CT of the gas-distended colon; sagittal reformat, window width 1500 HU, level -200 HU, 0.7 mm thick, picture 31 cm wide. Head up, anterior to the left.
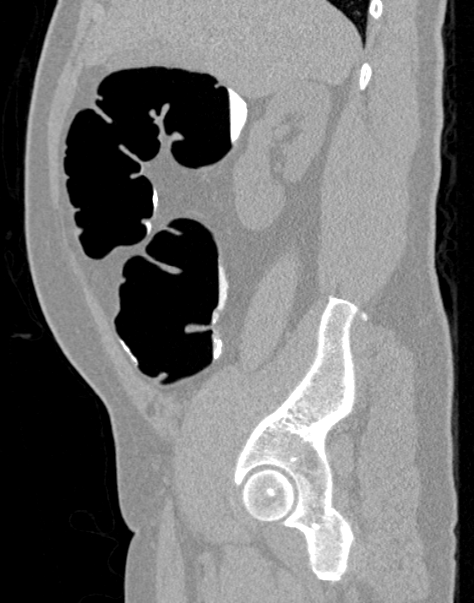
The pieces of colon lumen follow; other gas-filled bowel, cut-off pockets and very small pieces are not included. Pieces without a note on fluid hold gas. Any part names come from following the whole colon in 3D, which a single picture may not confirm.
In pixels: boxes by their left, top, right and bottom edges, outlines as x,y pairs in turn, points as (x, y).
The fluid lies against the back wall of the bowel, so the patient is supine (lying on the back).
The plane lies 6 cm right of the midline. Colon lumen: 2 pieces.
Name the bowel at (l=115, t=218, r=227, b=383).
Cecum near the ascending colon, 4.5 cm wide, 5% of it is fluid, tagged (430 HU), fluid at (l=210, t=266, r=227, b=324) and (l=211, t=331, r=222, b=359).
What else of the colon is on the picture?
Stretch from the transverse colon to the ascending colon, outline (147,67,215,78,215,88,230,88,242,99,246,117,219,160,189,167,171,151,173,142,185,137,177,130,166,133,170,103,163,103,159,114,150,108,158,129,155,155,145,161,117,146,139,164,128,177,143,175,151,185,151,215,140,219,150,224,149,231,136,243,115,245,92,258,75,220,81,208,72,204,67,187,67,136,82,110,113,122,96,103,103,100,98,89,104,78), 4.3 cm wide, about 5% fluid, contrast-tagged, about 770 HU, up to 14 mm deep, fluid at (l=226, t=88, r=246, b=141) and (l=141, t=221, r=150, b=232).